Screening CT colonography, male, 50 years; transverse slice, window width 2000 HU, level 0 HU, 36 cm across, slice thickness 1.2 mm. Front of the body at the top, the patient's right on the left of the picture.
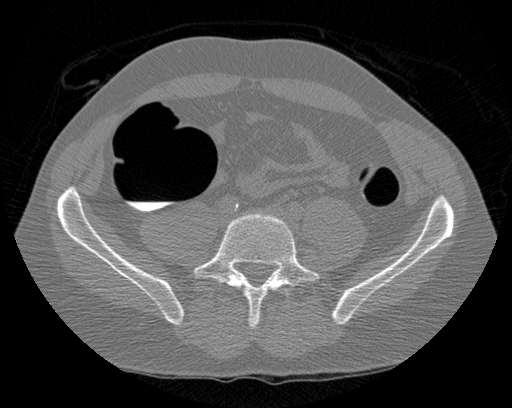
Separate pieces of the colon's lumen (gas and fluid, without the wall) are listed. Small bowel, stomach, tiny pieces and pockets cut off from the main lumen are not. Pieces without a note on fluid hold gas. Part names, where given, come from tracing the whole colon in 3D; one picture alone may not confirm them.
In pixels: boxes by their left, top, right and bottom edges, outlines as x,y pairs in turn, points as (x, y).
The fluid lies against the posterior wall of the bowel, so the patient is supine.
The slice lies about 3 cm below the top of the iliac crests. Colon lumen: 2 pieces.
| Part | Side | Place | Width | Content |
| --- | --- | --- | --- | --- |
| cecum | on the patient's right | (l=113, t=102, r=217, b=210) | 5.3 cm | about 5% fluid, tagged (1120 HU), up to 8 mm deep, fluid at (l=127, t=199, r=174, b=210) |
| junction of the sigmoid and descending colon | on the patient's left | (l=364, t=168, r=398, b=205) | 2.1 cm | gas |